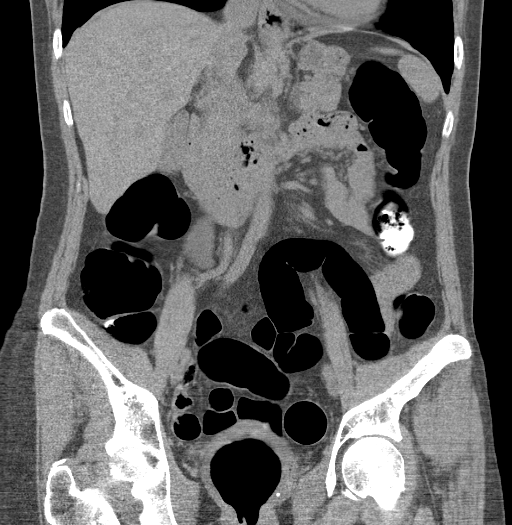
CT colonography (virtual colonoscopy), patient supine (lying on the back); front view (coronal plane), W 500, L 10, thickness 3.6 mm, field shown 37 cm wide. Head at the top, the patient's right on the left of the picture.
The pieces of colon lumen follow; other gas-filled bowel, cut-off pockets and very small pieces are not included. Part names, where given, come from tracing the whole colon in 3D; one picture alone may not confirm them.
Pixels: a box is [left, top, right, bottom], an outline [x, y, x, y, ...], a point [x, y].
10 separate pieces of colon lumen.
Ascending colon, on the patient's right, at [82, 250, 159, 315]: 3.6 cm wide, gas only. Right colic (hepatic) flexure, on the patient's right, at [107, 178, 189, 239]: 3.1 cm wide, gas only. Upper cecum or lowest ascending colon, on the patient's right, at [109, 314, 154, 340]: 1.8 cm wide, gas-filled, no fluid. Ascending colon, on the patient's right, at [115, 246, 144, 256]: 0.3 cm wide, filled with gas. Sigmoid colon, near the midline, at outline [219, 340, 238, 342, 267, 359, 286, 380, 284, 392, 280, 396, 267, 396, 247, 386, 210, 376, 200, 363, 200, 353, 204, 347]: 3.0 cm wide, no fluid. Rectum, near the midline, at [212, 441, 279, 524]: 4.4 cm wide, filled with gas. Sigmoid colon, on the patient's left, at [285, 402, 325, 443]: 2.8 cm wide, no fluid. Descending colon running into the splenic flexure, on the patient's left, at outline [369, 64, 397, 74, 416, 98, 425, 135, 418, 150, 417, 176, 412, 183, 391, 181, 400, 171, 391, 164, 387, 149, 373, 136, 370, 124, 375, 119, 364, 120, 353, 106, 351, 91, 355, 80, 360, 69]: 3.6 cm wide, filled with gas. Transverse colon, on the patient's left, at [371, 202, 412, 256]: 2.3 cm wide, filled with fluid, tagged (620 HU). Junction of the sigmoid and descending colon, on the patient's left, at [401, 296, 433, 336]: 2.0 cm wide, no fluid.